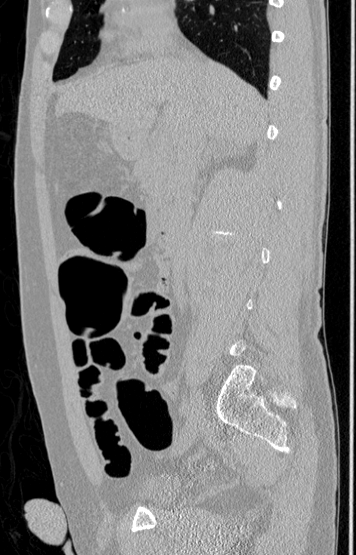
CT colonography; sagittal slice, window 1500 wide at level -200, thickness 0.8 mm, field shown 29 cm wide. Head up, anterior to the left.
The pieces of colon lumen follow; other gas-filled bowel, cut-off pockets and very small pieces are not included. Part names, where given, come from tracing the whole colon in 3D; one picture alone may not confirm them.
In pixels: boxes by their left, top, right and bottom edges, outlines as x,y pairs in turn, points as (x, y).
Position: supine (lying on the back), as the fluid layers on the posterior side.
The plane lies 4 cm right of the midline. Colon lumen: 3 pieces.
| Part | Place | Width | Content |
| --- | --- | --- | --- |
| colonic loop | (l=59, t=257, r=126, b=336) | 4.8 cm | no fluid |
| colonic loop | outline (93,192,100,198,86,217,99,214,108,197,123,199,132,204,135,216,141,210,146,219,155,222,159,231,155,243,142,246,127,259,119,257,120,250,102,255,84,245,73,232,65,211,70,199) | 3.7 cm | fluid fills about 5%, untagged (40 HU), up to 13 mm deep, fluid at (l=144, t=217, r=159, b=246) |
| colonic loop | (l=117, t=379, r=171, b=450) | 3.4 cm | no fluid |